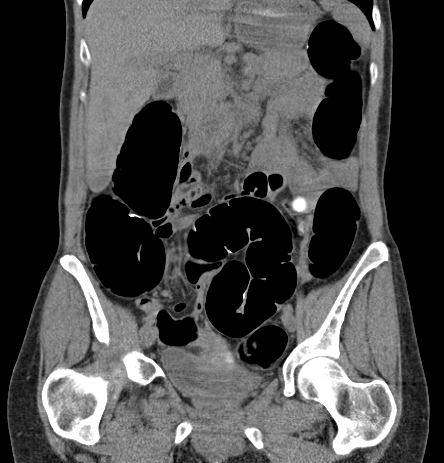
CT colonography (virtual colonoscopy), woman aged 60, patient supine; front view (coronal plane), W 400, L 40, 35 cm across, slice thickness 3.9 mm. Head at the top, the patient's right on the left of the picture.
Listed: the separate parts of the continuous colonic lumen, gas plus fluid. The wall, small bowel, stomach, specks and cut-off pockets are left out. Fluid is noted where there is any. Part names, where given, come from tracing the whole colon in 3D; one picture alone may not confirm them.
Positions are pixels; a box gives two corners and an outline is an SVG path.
Colon lumen: 7 pieces.
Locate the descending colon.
Descending colon near the sigmoid colon, on the patient's left, x1=310 y1=188 x2=357 y2=274, 3.1 cm wide; on the patient's left, x1=313 y1=77 x2=360 y2=157, 3.4 cm wide.
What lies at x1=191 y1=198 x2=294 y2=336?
Sigmoid colon, 2.8 cm wide.
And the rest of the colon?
Ascending colon near the cecum, on the patient's right, x1=87 y1=201 x2=163 y2=294, 4.0 cm wide, gas, with bright residue at its wall.
Transverse colon running into the right colic (hepatic) flexure, on the patient's right, x1=114 y1=103 x2=180 y2=216, 4.2 cm wide.
Sigmoid colon, on the patient's left, x1=254 y1=327 x2=285 y2=364, 2.1 cm wide.
Left colic (splenic) flexure, on the patient's left, x1=309 y1=22 x2=359 y2=75, 3.2 cm wide.